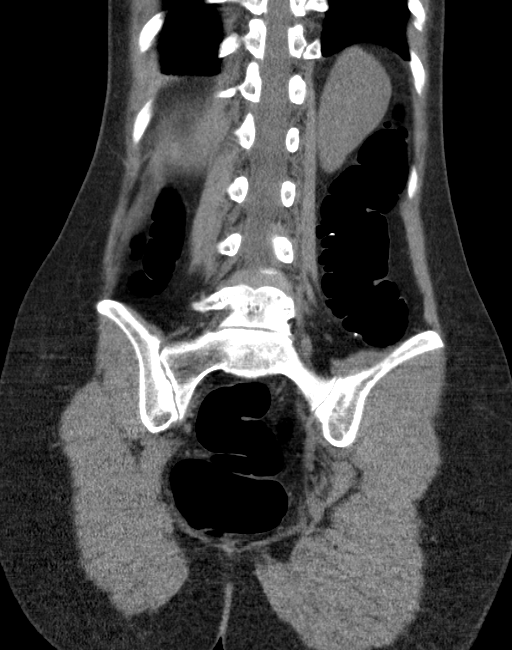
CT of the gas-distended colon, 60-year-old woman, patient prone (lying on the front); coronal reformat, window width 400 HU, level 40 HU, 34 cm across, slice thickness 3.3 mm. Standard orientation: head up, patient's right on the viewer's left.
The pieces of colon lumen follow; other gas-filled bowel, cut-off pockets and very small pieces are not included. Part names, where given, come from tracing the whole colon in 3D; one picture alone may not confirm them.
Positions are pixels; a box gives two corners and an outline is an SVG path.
3 separate pieces of colon lumen.
Colon, near the midline, at x1=172 y1=462 x2=285 y2=530: 3.8 cm wide, no fluid. Colon, near the midline, at x1=197 y1=385 x2=278 y2=474: 2.9 cm wide, gas-filled, no fluid. Colon, on the patient's left, at outline M383 132L402 141L403 175L386 210L363 208L383 218L387 239L385 273L369 286L393 285L405 319L396 337L374 343L345 325L349 313L340 316L328 303L335 297L327 295L323 280L336 272L320 257L331 249L324 239L338 233L319 236L318 227L326 229L323 206L335 197L333 184L354 166L366 167L361 150Z: 3.7 cm wide, gas only.